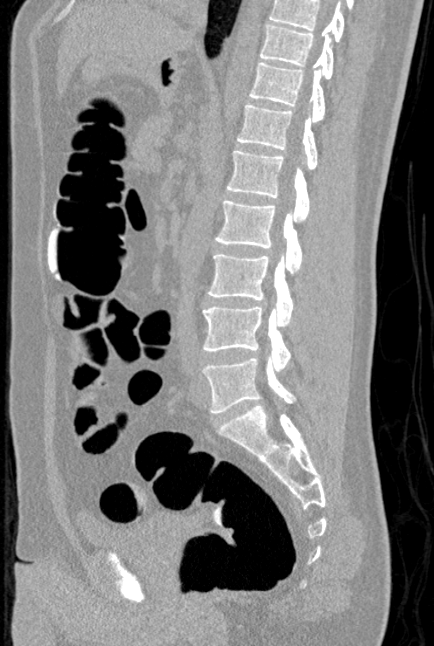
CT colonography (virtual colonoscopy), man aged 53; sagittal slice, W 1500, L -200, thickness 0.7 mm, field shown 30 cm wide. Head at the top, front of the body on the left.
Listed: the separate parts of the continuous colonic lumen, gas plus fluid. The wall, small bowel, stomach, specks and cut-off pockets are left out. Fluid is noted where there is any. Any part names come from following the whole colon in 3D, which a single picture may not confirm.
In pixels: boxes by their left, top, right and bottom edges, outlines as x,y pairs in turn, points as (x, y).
Patient prone: fluid settles along the front wall.
The plane lies in the midline. Colon lumen: 3 pieces.
1. Transverse colon: (l=48, t=101, r=125, b=294); 4.1 cm wide; fluid fills about 5%, tagged bright, near 600 HU, up to 10 mm deep, fluid at (l=48, t=226, r=62, b=280).
2. Sigmoid colon: (l=100, t=483, r=136, b=521); 2.3 cm wide.
3. Rectum near the sigmoid colon: outline (163,432,186,435,192,444,188,454,210,455,213,461,209,475,220,462,230,463,270,497,285,522,294,550,287,576,265,590,216,585,206,591,182,590,180,569,186,545,192,538,214,534,231,547,237,544,235,530,216,521,215,511,224,506,225,498,202,501,202,486,186,507,166,507,153,488,166,467,158,467,146,480,132,461,141,442); 3.9 cm wide; under 5% fluid, contrast-tagged, about 480 HU, up to 6 mm deep, fluid at (l=215, t=508, r=223, b=524).